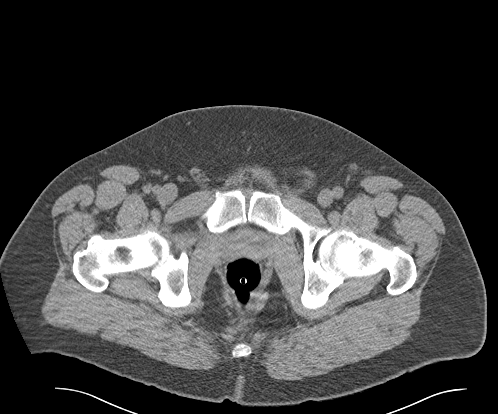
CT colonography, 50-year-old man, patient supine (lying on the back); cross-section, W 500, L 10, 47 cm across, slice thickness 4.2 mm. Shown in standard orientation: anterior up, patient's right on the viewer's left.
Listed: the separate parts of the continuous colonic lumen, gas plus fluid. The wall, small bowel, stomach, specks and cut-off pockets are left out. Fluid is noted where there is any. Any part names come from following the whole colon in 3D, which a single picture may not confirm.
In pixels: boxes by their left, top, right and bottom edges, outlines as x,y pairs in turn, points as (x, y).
The slice lies about 18 cm below the iliac crests. One piece of colon lumen.
1. Rectum, near the midline: outline (240,261,245,261,253,264,257,267,258,272,258,279,255,285,247,289,248,294,242,300,239,298,237,293,239,293,241,290,237,287,235,289,229,281,228,277,228,266); 2.6 cm wide.
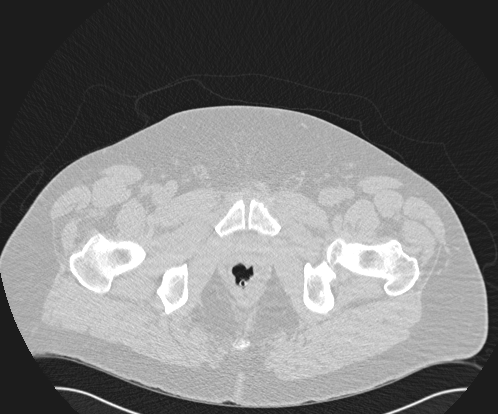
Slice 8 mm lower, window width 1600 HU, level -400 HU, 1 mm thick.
Colon lumen: one piece.
1. Rectum, near the midline: outline (239,265,242,265,246,270,251,267,252,274,250,274,246,279,240,277,237,283,236,276,232,270,235,266); 1.1 cm wide.